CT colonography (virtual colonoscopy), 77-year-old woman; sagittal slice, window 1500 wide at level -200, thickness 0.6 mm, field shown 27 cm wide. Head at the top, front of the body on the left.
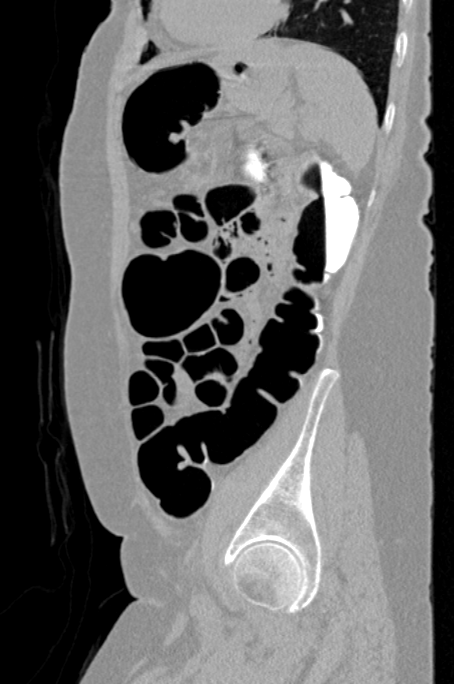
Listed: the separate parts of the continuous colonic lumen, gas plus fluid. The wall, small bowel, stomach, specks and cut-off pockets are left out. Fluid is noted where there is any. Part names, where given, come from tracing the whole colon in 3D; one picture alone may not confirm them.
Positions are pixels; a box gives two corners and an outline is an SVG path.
The fluid lies against the posterior wall of the bowel, so the patient is supine (face up).
The plane lies 7 cm left of the midline. 4 separate pieces of colon lumen.
| Part | Place | Width | Content |
| --- | --- | --- | --- |
| transverse colon near the left colic (splenic) flexure | outline M193 63L204 64L216 76L215 104L209 107L204 103L201 116L193 125L179 119L181 129L169 132L167 140L173 145L183 141L184 157L179 163L167 170H144L129 155L124 142L122 127L127 101L156 72Z | 3.1 cm | gas |
| transverse colon | x1=122 y1=250 x2=219 y2=336 | 4.3 cm | gas |
| stretch from the sigmoid colon to the descending colon | outline M294 288L311 300L313 305L308 312L322 318L312 364L303 373L287 371L297 381V388L283 402L266 389H255L274 405V418L254 443L228 462H213L203 440L199 444L201 462L193 460L184 445L175 446L183 459L176 463V469L198 468L209 479L210 486L206 499L196 510L184 516L169 514L142 480L138 465L141 445L180 419L200 412L226 413L239 382L248 376L263 351L261 333L269 319L283 323L276 307L293 303L284 295Z | 2.8 cm | a little fluid, contrast-tagged, about 650 HU, up to 6 mm deep, fluid at x1=312 y1=313 x2=322 y2=336 |
| descending colon | outline M322 167H329L348 184L349 192L340 197L353 199L358 219L343 264L335 272H329L325 282H302L294 272H305L306 268L297 260L294 244L305 209L323 196L322 187L318 189L314 181L317 176L318 181H322Z | 3.2 cm | about 60% fluid, tagged bright, near 1100 HU, up to 23 mm deep, fluid at x1=320 y1=167 x2=358 y2=282 |